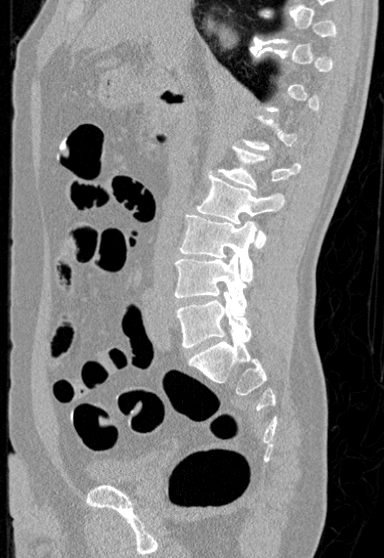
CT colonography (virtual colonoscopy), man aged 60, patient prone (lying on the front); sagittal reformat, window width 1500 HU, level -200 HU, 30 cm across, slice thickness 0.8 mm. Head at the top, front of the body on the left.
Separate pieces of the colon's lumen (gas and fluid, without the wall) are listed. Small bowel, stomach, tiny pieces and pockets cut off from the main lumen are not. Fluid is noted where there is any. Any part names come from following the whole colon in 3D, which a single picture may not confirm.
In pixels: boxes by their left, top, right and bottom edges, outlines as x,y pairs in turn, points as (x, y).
The plane lies 2 cm right of the midline. Colon lumen: 6 pieces.
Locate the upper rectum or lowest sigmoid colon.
Outline (171,371,182,373,198,381,212,392,219,402,215,412,199,421,176,410,166,393,163,382,165,376), 2.8 cm wide; rectum near the sigmoid colon, (l=211, t=415, r=236, b=438), 1.7 cm wide.
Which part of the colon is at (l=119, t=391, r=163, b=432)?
Sigmoid colon, 1.8 cm wide.
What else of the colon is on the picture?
Transverse colon, (l=61, t=124, r=102, b=178), 2.5 cm wide, a little fluid, tagged (860 HU), up to 5 mm deep, fluid at (l=61, t=141, r=67, b=147).
Sigmoid colon, outline (81,404,94,406,107,415,99,414,97,416,97,423,101,428,111,426,116,429,116,439,111,446,94,449,84,442,74,425,74,412,76,407), 1.8 cm wide.
Rectum, (l=166, t=449, r=249, b=506), 4.3 cm wide, a trace of fluid.